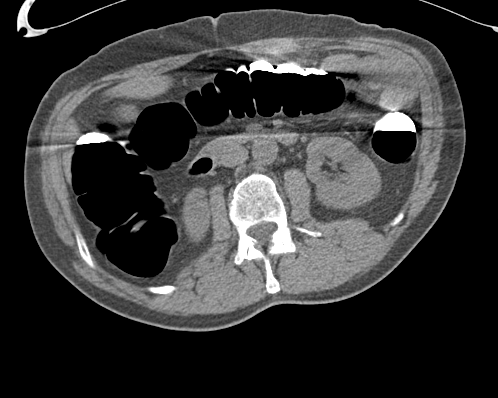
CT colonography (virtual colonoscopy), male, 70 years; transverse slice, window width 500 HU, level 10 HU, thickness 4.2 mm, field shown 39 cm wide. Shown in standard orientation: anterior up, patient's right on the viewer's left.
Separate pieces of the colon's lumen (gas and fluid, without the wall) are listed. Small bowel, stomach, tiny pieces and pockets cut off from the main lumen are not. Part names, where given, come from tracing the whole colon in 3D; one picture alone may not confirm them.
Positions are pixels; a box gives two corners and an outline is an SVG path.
Position: prone (face down), as the fluid layers on the front side.
Height: about 5 cm above the iliac crests. Colon lumen: 6 pieces.
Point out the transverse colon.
On the patient's right, x1=131 y1=104 x2=194 y2=167, 2.9 cm wide, filled with gas; across the midline, outline M258 61L273 68L288 64L333 74L335 83L342 85V97L337 104L317 112H303L300 108L298 114L290 115L281 104L278 110L264 115L252 96V115L243 110L237 116L228 107L224 116L213 122H202L194 116L187 104L189 95L197 93L202 100V90L212 85L216 96L222 97L216 77Z, 3.2 cm wide, about 10% fluid, tagged bright, near 1650 HU, fluid at x1=234 y1=61 x2=325 y2=77.
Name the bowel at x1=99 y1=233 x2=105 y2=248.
Ascending colon near the right colic (hepatic) flexure, 0.6 cm wide, gas-filled, no fluid.
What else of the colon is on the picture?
Ascending colon near the cecum, on the patient's right, x1=73 y1=133 x2=160 y2=227, 4.2 cm wide, 5% of it is fluid, contrast-tagged, about 2010 HU, up to 10 mm deep, fluid at x1=78 y1=133 x2=109 y2=145.
Ascending colon, on the patient's right, x1=108 y1=219 x2=175 y2=275, 3.2 cm wide, gas-filled, no fluid.
Descending colon, on the patient's left, x1=373 y1=112 x2=414 y2=161, 3.1 cm wide, fluid fills about 40%, contrast-tagged, about 2720 HU, up to 17 mm deep, fluid at x1=376 y1=112 x2=414 y2=133.
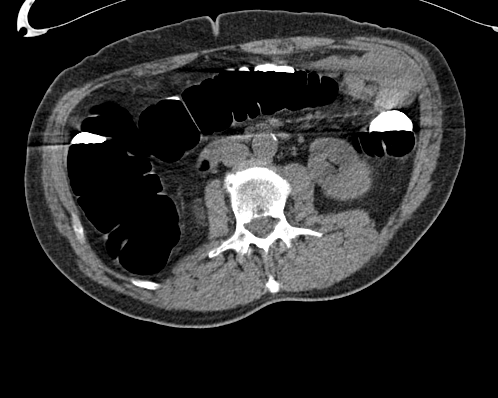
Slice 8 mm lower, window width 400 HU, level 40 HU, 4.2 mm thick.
6 separate pieces of colon lumen.
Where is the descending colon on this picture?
On the patient's left, x1=361 y1=133 x2=371 y2=152, 0.6 cm wide, gas-filled, no fluid; on the patient's left, x1=370 y1=110 x2=413 y2=154, 2.1 cm wide, fluid fills about 55%, tagged bright, near 2630 HU, up to 18 mm deep, fluid at x1=370 y1=110 x2=411 y2=132.
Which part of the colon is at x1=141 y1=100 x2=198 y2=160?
Transverse colon, 3.2 cm wide, gas only.
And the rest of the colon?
Stretch from the ascending colon to the cecum, on the patient's right, outline M106 106L119 110L138 133L146 152L138 154L125 148L124 153L148 162L149 169L140 175L156 176L160 189L154 194L166 197L175 213V219L168 225L177 227V240L164 263L153 271H133L121 262L133 234H112L125 221L101 230L87 215L79 201L83 196L75 192L71 182L69 154L78 134L92 133L105 142L117 140L112 134L84 128L91 118L109 116L96 111Z, 4.9 cm wide, under 5% fluid, contrast-tagged, about 2110 HU, up to 11 mm deep, fluid at x1=73 y1=132 x2=104 y2=145.
Transverse colon, across the midline, outline M266 65L291 68L295 74L303 72L305 97L310 74L317 76L316 102L305 101L299 107L283 106L265 112L256 100V115L251 116L247 111L238 120L231 110L226 126L204 132L184 99V92L199 88L207 80L214 82L215 77L220 81L224 72H241L245 68L250 74Z, 3.2 cm wide, 5% of it is fluid, tagged bright, near 1270 HU, up to 7 mm deep, fluid at x1=256 y1=65 x2=294 y2=73.
Transverse colon, on the patient's left, x1=320 y1=78 x2=336 y2=102, 1.2 cm wide, no fluid.
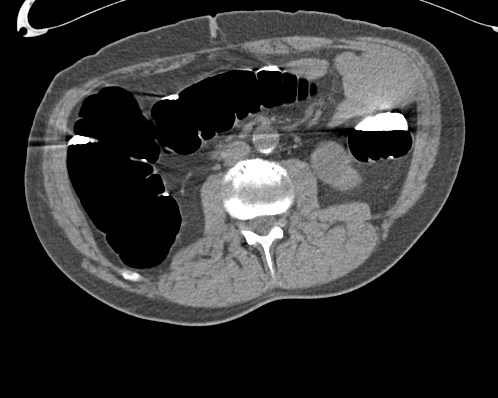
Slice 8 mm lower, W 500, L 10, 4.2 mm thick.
The open lumen of the colon shows in 5 places.
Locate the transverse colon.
On the patient's right, outline M266 67H275L279 73V102H261L258 109L249 110L242 117L234 111L230 127L215 129L209 137H204L197 127L199 144L192 151L179 152L161 143L158 123L152 115L157 103L177 100L193 85L230 72H250L258 85V73Z, 3.8 cm wide, under 5% fluid, tagged bright, near 990 HU, up to 4 mm deep, fluid at x1=263 y1=67 x2=276 y2=71; near the midline, x1=284 y1=74 x2=296 y2=100, 0.9 cm wide, gas only; on the patient's left, x1=299 y1=82 x2=306 y2=95, 0.5 cm wide, no fluid.
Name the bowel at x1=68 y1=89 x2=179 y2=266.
Stretch from the ascending colon to the cecum, 5.2 cm wide, a little fluid, tagged bright, near 2230 HU, up to 9 mm deep, fluid at x1=70 y1=135 x2=89 y2=145.
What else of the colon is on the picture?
Descending colon, on the patient's left, x1=349 y1=113 x2=410 y2=160, 3.2 cm wide, about 35% fluid, tagged bright, near 2590 HU, up to 16 mm deep, fluid at x1=356 y1=113 x2=406 y2=133.